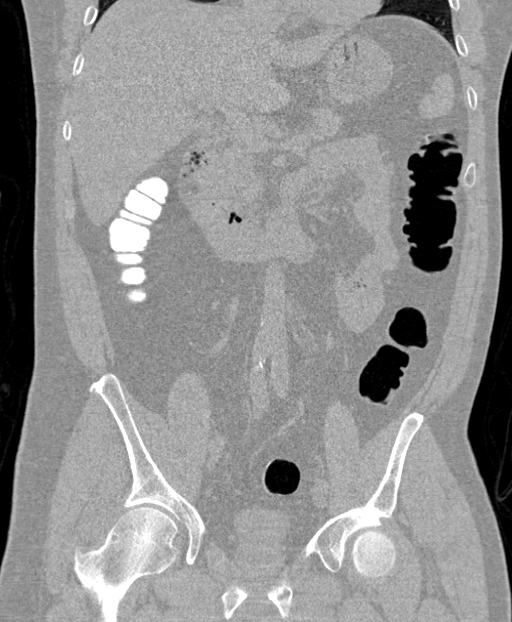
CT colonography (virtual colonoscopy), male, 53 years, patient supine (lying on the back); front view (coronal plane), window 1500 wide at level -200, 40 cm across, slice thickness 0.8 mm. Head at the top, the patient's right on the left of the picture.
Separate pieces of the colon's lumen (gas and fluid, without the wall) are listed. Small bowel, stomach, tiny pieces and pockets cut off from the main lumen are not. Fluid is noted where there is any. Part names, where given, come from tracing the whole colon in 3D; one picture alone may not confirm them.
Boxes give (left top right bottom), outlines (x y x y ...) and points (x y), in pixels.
Colon lumen: 7 pieces.
Ascending colon near the right colic (hepatic) flexure, on the patient's right, at outline (153 177 160 178 167 186 164 202 158 203 160 212 157 216 148 218 150 222 143 222 141 225 147 230 147 238 143 249 134 253 139 255 141 260 121 262 117 260 117 255 121 253 115 252 111 245 111 222 122 217 120 211 126 209 126 197 131 190 135 190 140 182): 2.7 cm wide, fluid-filled, almost no gas, tagged (860 HU). Ascending colon, on the patient's right, at (122 267 145 283): 1.4 cm wide, fluid-filled, almost no gas, tagged (890 HU). Ascending colon, on the patient's right, at (131 291 145 300): 0.7 cm wide, fluid-filled, almost no gas, tagged (750 HU). Sigmoid colon, near the midline, at (266 460 299 493): 2.5 cm wide. Sigmoid-descending junction, on the patient's left, at outline (385 345 400 350 408 358 406 365 401 365 398 368 402 373 398 376 398 385 396 387 391 386 382 400 374 401 367 395 361 394 360 377 368 363): 2.6 cm wide. Descending colon, on the patient's left, at (390 308 425 346): 2.5 cm wide. Descending colon, on the patient's left, at (403 141 461 271): 3.5 cm wide.